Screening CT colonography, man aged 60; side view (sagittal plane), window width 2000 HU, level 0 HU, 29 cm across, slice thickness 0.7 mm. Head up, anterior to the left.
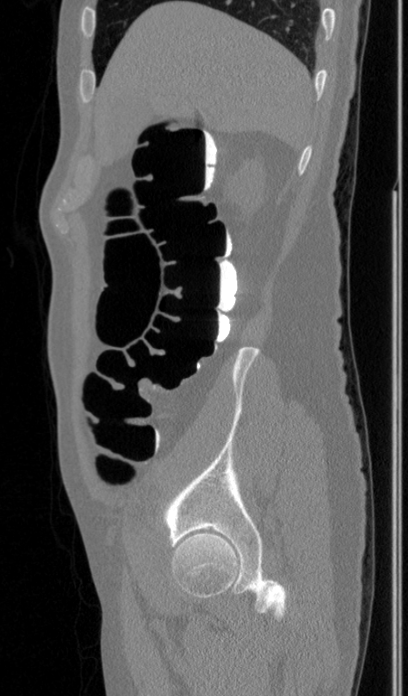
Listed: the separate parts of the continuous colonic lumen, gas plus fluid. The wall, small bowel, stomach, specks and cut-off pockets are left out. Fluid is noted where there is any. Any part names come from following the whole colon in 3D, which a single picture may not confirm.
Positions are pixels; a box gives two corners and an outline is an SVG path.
The fluid lies against the posterior wall of the bowel, so the patient is supine (face up).
The plane lies 9 cm right of the midline. The open lumen of the colon shows in 5 places.
| Part | Place | Width | Content |
| --- | --- | --- | --- |
| colon | outline M163 123L169 132L206 131L215 143L210 186L175 199L214 206L206 223L223 225L231 251L213 260L234 266L237 291L233 307L224 312L227 336L196 360L192 374L171 388L147 376L137 380V394L150 412L123 422L151 426L159 442L151 456L136 460L97 442L92 425L100 418L86 409L83 398L92 373L113 391L126 386L98 369L103 352L121 351L132 368L136 361L127 350L141 340L150 356H164L166 350L154 347L146 333L161 331L153 325L158 314L182 320L159 308L165 295L182 299L183 286L165 283V267L177 261L164 260L160 246L167 241L157 242L154 229L142 222L146 206L134 187L154 178L151 172L135 174V151L150 143L139 138Z | 4.6 cm | about 10% fluid, tagged bright, near 1180 HU, up to 20 mm deep, fluid at x1=201 y1=131 x2=216 y2=189, x1=219 y1=229 x2=231 y2=257, x1=210 y1=260 x2=237 y2=350 and x1=153 y1=431 x2=159 y2=451 |
| colon | x1=96 y1=234 x2=160 y2=346 | 3.9 cm | gas |
| colon | x1=97 y1=455 x2=133 y2=482 | 1.6 cm | gas |
| colon | x1=106 y1=219 x2=137 y2=234 | 1.0 cm | gas |
| colon | x1=107 y1=190 x2=131 y2=215 | 1.7 cm | gas |